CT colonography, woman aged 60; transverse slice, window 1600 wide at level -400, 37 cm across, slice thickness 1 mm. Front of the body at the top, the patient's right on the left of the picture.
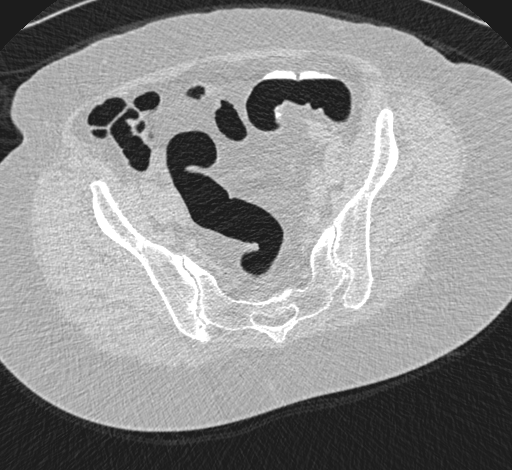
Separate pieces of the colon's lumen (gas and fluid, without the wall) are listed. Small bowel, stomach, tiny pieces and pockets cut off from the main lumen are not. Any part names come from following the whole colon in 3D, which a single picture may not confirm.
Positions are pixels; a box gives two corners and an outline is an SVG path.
The fluid lies against the anterior wall of the bowel, so the patient is prone.
The slice lies about 7 cm below the top of the iliac crests. Colon lumen: 2 pieces.
1. Colonic loop, on the patient's right: outline M188 132L206 134L214 145L215 158L208 166L188 164L183 171L208 177L229 199L255 205L279 225L282 236L278 250L259 274L242 265L244 255L258 251L259 244L194 221L175 185L167 164V148L176 135Z; 3.0 cm wide; filled with gas.
2. Colonic loop, on the patient's left: outline M273 72L296 75L314 72L332 76L349 93L348 113L343 119L335 120L321 106L313 108L309 101L301 104L284 98L272 109L275 128L257 127L249 118L247 101L254 88Z; 2.3 cm wide; about 15% fluid, tagged (690 HU), up to 7 mm deep, fluid at x1=264 y1=72 x2=334 y2=81.